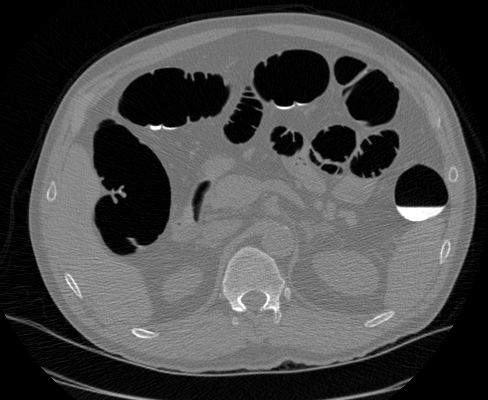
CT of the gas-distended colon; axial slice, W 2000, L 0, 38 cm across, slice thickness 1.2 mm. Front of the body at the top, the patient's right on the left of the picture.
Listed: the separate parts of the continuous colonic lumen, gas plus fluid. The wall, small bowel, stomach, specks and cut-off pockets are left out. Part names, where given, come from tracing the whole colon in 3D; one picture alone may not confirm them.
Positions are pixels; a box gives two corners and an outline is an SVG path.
Patient supine (lying on the back): fluid settles along the posterior wall.
Level: about 15 cm above the iliac crests. 6 separate pieces of colon lumen.
Transverse colon running into the right colic (hepatic) flexure, on the patient's right, at x1=94 y1=120 x2=170 y2=254: 3.8 cm wide, gas only. Transverse colon, on the patient's right, at x1=119 y1=68 x2=228 y2=130: 4.4 cm wide, a little fluid, tagged bright, near 790 HU, up to 5 mm deep, fluid at x1=146 y1=123 x2=170 y2=129. Transverse colon, on the patient's left, at x1=254 y1=50 x2=328 y2=105: 4.0 cm wide, gas-filled; some tagged residue lies along the wall. Transverse colon, on the patient's left, at outline M342 57H350L359 60L365 64L363 68L344 84L340 83L337 80L334 69L336 62Z: 1.8 cm wide, no fluid. Transverse colon, on the patient's left, at x1=346 y1=70 x2=398 y2=125: 3.6 cm wide, gas only. Descending colon, on the patient's left, at x1=395 y1=165 x2=447 y2=220: 3.9 cm wide, 25% of it is fluid, tagged bright, near 1160 HU, up to 12 mm deep, fluid at x1=397 y1=205 x2=443 y2=220.